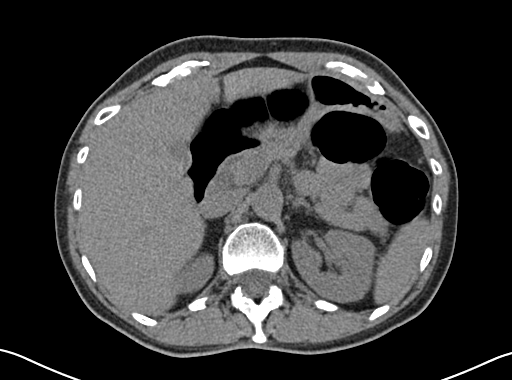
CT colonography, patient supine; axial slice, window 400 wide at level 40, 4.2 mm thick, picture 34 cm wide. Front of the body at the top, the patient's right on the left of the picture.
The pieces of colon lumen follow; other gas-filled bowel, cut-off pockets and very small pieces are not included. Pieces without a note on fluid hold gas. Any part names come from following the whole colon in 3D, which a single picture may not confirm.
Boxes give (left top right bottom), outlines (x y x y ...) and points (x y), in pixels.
Height: about 13 cm above the top of the iliac crests. The open lumen of the colon shows in 4 places.
| Part | Side | Place | Width |
| --- | --- | --- | --- |
| hepatic flexure | near the midline | (237 107 250 119) | 0.7 cm |
| transverse colon near the hepatic flexure | near the midline | (271 94 299 115) | 1.4 cm |
| transverse colon near the splenic flexure | on the patient's left | (314 112 384 161) | 3.0 cm |
| descending colon near the splenic flexure | on the patient's left | (372 161 427 221) | 3.0 cm |
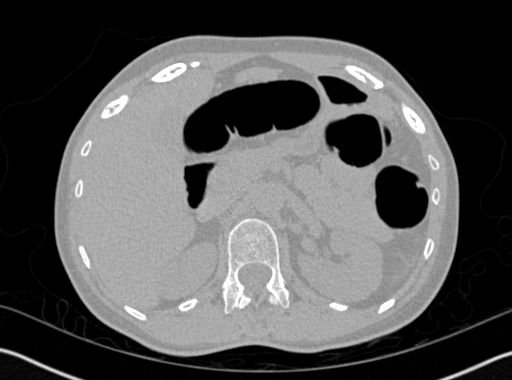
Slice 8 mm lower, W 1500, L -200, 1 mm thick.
Colon lumen: 3 pieces.
| Part | Side | Place | Width |
| --- | --- | --- | --- |
| transverse colon running into the hepatic flexure | across the midline | outline (290 80 308 85 318 97 316 112 304 123 280 129 273 123 268 130 252 135 241 135 234 125 232 131 225 123 228 137 221 147 196 151 186 144 184 129 188 119 211 99 244 86) | 3.2 cm |
| transverse colon near the splenic flexure | on the patient's left | (326 115 381 166) | 3.0 cm |
| descending colon near the splenic flexure | on the patient's left | (376 166 427 227) | 3.1 cm |
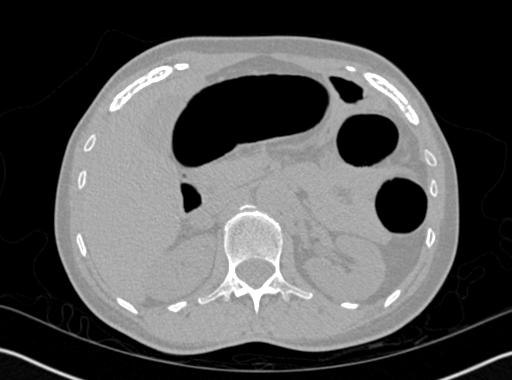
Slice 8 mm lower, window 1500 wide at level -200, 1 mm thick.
The open lumen of the colon shows in 3 places.
| Part | Side | Place | Width |
| --- | --- | --- | --- |
| transverse colon running into the hepatic flexure | across the midline | (173 75 327 165) | 4.4 cm |
| transverse colon | on the patient's left | (337 115 397 165) | 3.3 cm |
| descending colon | on the patient's left | (376 178 426 232) | 3.4 cm |